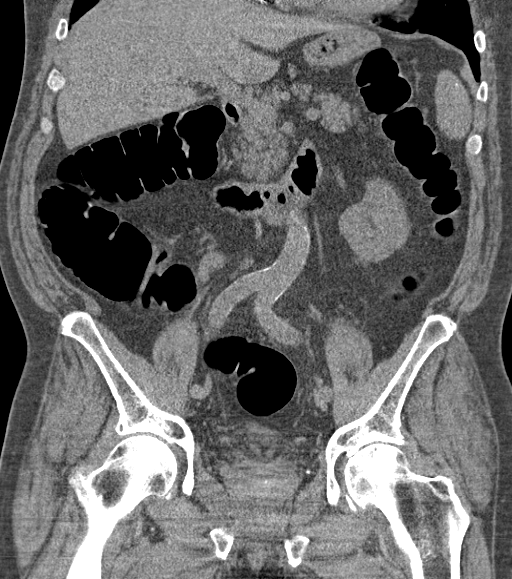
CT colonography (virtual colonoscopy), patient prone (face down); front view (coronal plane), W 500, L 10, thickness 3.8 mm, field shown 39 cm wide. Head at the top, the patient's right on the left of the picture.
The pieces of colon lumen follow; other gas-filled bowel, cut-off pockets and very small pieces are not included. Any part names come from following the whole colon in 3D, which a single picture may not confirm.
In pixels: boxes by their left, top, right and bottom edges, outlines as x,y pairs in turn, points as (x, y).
Colon lumen: 8 pieces.
| Part | Side | Place | Width | Content |
| --- | --- | --- | --- | --- |
| colonic loop | on the patient's right | outline (54,187,81,195,85,204,80,211,86,221,95,208,115,215,117,223,106,235,108,242,116,239,123,224,128,224,148,243,150,254,140,280,127,296,113,298,90,286,54,249,47,233,49,223,43,222,46,212,39,208,40,201,49,200,44,193) | 4.1 cm | gas-filled, no fluid |
| colonic loop | on the patient's right | outline (71,157,74,161,81,180,64,178,61,176,60,169,62,164) | 1.2 cm | gas only |
| colonic loop | on the patient's right | outline (207,106,218,109,224,120,214,142,215,167,208,176,195,177,192,167,186,165,187,177,182,178,170,165,172,181,167,183,161,177,162,185,148,189,138,176,141,190,126,198,116,190,103,192,87,181,76,156,79,151,88,147,93,153,92,145,116,138,126,158,123,133,136,130,141,139,141,128,145,126,156,129,156,146,162,128,173,131,181,143,178,147,183,158,189,163,191,144,178,127,187,113) | 3.1 cm | filled with gas |
| colonic loop | on the patient's right | outline (172,267,183,268,192,277,193,294,189,300,184,300,178,307,172,308,164,296,160,296,158,300,156,295,149,291,146,301,144,293,152,278,154,276,160,278) | 2.5 cm | gas-filled, no fluid |
| colonic loop | near the midline | outline (233,338,242,339,245,346,274,351,292,367,295,377,293,390,279,408,269,413,255,413,241,403,239,384,255,374,255,364,239,373,240,357,231,370,213,364,214,360,211,362,208,357,212,347) | 3.2 cm | gas-filled, no fluid |
| colonic loop | on the patient's left | outline (376,50,384,53,386,51,388,55,386,58,396,66,396,77,402,79,409,89,408,97,403,102,385,111,370,108,362,94,361,89,370,87,373,83,366,81,359,84,357,80,366,58) | 2.5 cm | filled with gas |
| colonic loop | on the patient's left | outline (406,108,417,110,420,126,426,127,433,138,434,145,429,155,438,154,444,158,448,163,446,169,454,175,454,185,449,190,456,193,457,202,451,210,439,212,434,209,433,203,445,192,427,192,424,186,431,178,416,176,408,165,400,161,395,149,402,137,392,138,384,128,384,121,388,117) | 2.5 cm | no fluid |
| colonic loop | on the patient's left | (l=437, t=221, r=450, b=232) | 0.7 cm | no fluid |